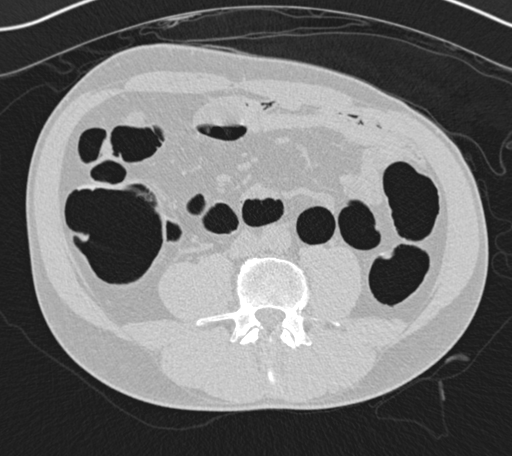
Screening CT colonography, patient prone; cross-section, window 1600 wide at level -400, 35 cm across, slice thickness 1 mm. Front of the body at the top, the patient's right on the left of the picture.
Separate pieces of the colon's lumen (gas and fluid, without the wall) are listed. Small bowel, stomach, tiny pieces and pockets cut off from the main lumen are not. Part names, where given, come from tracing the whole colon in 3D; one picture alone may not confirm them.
Positions are pixels; a box gives two corners and an outline is an SVG path.
The slice lies about 1 cm above the top of the iliac crests. The open lumen of the colon shows in 3 places.
1. Cecum, on the patient's right: x1=65 y1=189 x2=161 y2=282; 4.9 cm wide; filled with gas.
2. Descending colon, on the patient's left: x1=369 y1=245 x2=428 y2=304; 2.9 cm wide; filled with gas.
3. Sigmoid colon near the descending colon, on the patient's left: x1=384 y1=162 x2=438 y2=239; 3.3 cm wide; gas-filled, no fluid.